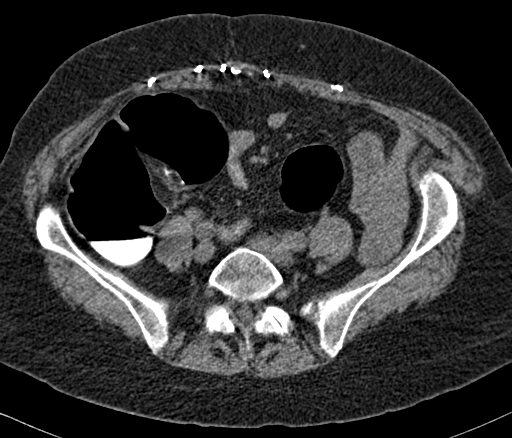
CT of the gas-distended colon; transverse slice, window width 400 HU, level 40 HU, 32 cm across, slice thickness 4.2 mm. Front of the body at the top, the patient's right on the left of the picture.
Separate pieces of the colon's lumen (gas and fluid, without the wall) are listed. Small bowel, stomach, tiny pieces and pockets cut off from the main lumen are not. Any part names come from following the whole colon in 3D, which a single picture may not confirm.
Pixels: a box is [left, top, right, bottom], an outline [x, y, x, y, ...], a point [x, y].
Patient supine (face up): fluid settles along the back wall.
Height: about 3 cm below the top of the iliac crests. 3 separate pieces of colon lumen.
1. Colonic loop, on the patient's right: outline [111, 122, 142, 166, 150, 194, 164, 211, 153, 222, 142, 220, 132, 225, 139, 233, 137, 238, 147, 239, 147, 250, 139, 259, 126, 264, 101, 254, 70, 211, 71, 198, 76, 195, 72, 179]; 4.6 cm wide; fluid fills about 15%, tagged (910 HU), up to 18 mm deep, fluid at [91, 236, 147, 264].
2. Colonic loop, on the patient's right: outline [161, 95, 189, 102, 209, 115, 220, 130, 225, 155, 205, 178, 185, 180, 170, 161, 142, 145, 122, 117, 123, 110, 133, 101]; 3.9 cm wide; no fluid.
3. Colonic loop, on the patient's left: [283, 147, 340, 208]; 2.9 cm wide; filled with gas.